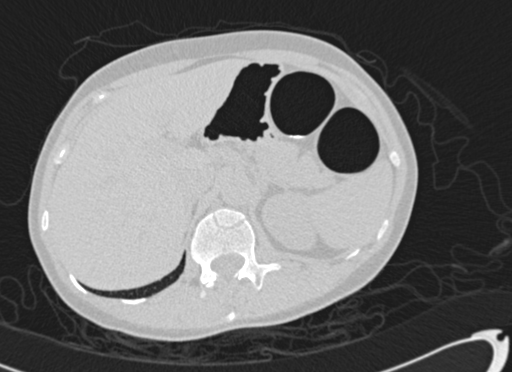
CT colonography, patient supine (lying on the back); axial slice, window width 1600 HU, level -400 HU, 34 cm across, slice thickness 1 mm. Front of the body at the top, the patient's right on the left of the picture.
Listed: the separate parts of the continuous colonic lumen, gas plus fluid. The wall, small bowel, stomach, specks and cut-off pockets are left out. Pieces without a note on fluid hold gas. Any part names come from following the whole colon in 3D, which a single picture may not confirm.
Boxes give (left top right bottom), outlines (x y x y ...) and points (x y), in pixels.
The slice lies about 10 cm above the top of the iliac crests. The open lumen of the colon shows in 2 places.
1. Transverse colon near the splenic flexure, on the patient's left: (271 72 334 138); 3.8 cm wide.
2. Descending colon near the splenic flexure, on the patient's left: (318 108 378 172); 3.8 cm wide.